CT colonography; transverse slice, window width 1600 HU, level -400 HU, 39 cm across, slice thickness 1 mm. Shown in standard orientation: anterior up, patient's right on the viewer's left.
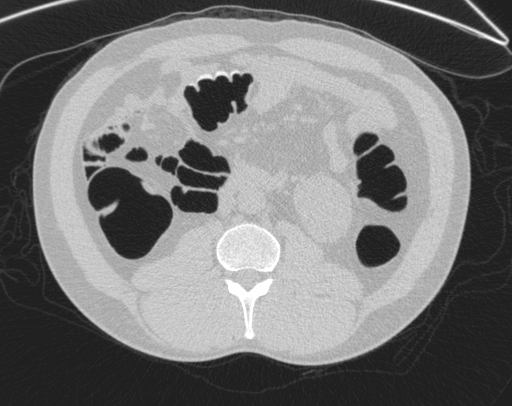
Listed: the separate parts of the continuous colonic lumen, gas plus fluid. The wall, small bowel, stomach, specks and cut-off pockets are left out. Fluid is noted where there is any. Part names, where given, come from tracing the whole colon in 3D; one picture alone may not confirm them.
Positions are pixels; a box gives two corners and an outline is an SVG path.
Patient prone (face down): fluid settles along the anterior wall.
The slice lies about 8 cm above the top of the iliac crests. 5 separate pieces of colon lumen.
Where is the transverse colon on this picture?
Near the midline, outline M236 70L246 71L251 77L242 98L246 105L238 111L237 102L232 99L230 101L232 111L228 112L226 119L218 120L215 123L216 127L211 130L203 128L194 117L192 106L185 96L186 88L192 87L198 93L201 89L200 77L217 71L230 73V77L227 76L226 79L232 83V72Z, 2.7 cm wide, about 10% fluid, contrast-tagged, about 220 HU, up to 8 mm deep, fluid at x1=232 y1=70 x2=242 y2=75 and x1=200 y1=71 x2=230 y2=80; on the patient's left, outline M364 134L374 135L377 139L367 149L358 154L354 151V147L356 141Z, 1.0 cm wide; on the patient's left, x1=357 y1=145 x2=405 y2=210, 2.5 cm wide.
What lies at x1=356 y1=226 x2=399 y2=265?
Descending colon, 2.9 cm wide.
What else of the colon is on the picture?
Cecum near the ascending colon, on the patient's right, outline M109 168L123 169L138 178L145 192L162 197L171 209L168 225L141 256L131 258L120 254L101 226L100 218L111 214L119 200L96 209L89 199L93 178Z, 3.9 cm wide.